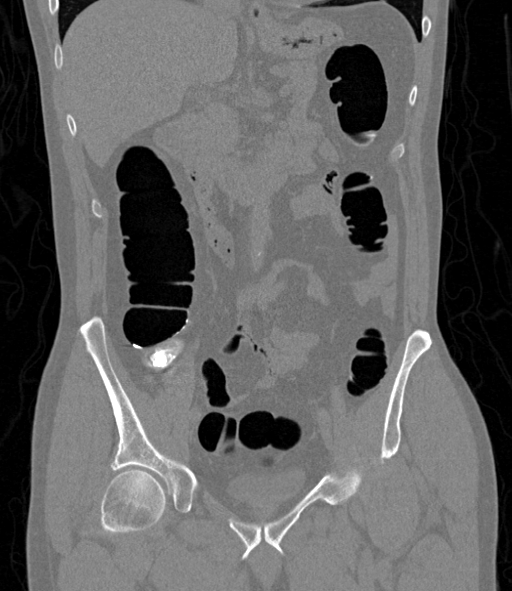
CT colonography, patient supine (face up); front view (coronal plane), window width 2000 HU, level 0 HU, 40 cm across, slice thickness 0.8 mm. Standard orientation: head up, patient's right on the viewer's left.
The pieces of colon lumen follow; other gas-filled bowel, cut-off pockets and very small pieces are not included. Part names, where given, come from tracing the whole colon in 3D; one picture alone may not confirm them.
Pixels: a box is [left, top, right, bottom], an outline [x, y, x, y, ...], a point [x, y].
The open lumen of the colon shows in 10 places.
Ascending colon near the cecum, on the patient's right, at [117, 146, 194, 306]: 5.0 cm wide, gas only. Cecum, on the patient's right, at [123, 308, 186, 346]: 2.9 cm wide, gas, with bright residue at its wall. Cecum, on the patient's right, at outline [173, 340, 180, 341, 181, 348, 169, 364, 162, 368, 152, 367, 147, 364, 144, 359, 146, 351, 154, 347, 164, 345, 165, 343]: 1.7 cm wide, fluid-filled, almost no gas, tagged bright, near 820 HU. Sigmoid colon, on the patient's right, at [198, 413, 224, 451]: 1.7 cm wide, gas-filled, no fluid. Sigmoid colon, near the midline, at [226, 419, 235, 436]: 0.7 cm wide, gas-filled, no fluid. Sigmoid colon, near the midline, at [239, 412, 299, 449]: 2.7 cm wide, filled with gas. Descending colon running into the splenic flexure, on the patient's left, at [326, 45, 386, 134]: 3.7 cm wide, gas-filled, no fluid. Descending colon, on the patient's left, at [341, 187, 386, 250]: 2.7 cm wide, gas-filled, no fluid. Descending colon, on the patient's left, at [343, 173, 368, 187]: 0.9 cm wide, gas only. Junction of the sigmoid and descending colon, on the patient's left, at outline [370, 329, 378, 332, 379, 337, 377, 338, 383, 343, 382, 354, 385, 357, 386, 367, 383, 370, 383, 375, 374, 385, 364, 388, 359, 394, 354, 394, 349, 391, 347, 385, 348, 382, 355, 382, 353, 378, 355, 375, 352, 371, 354, 358, 356, 356, 375, 356, 378, 354, 377, 351, 357, 347, 359, 339, 370, 336, 366, 334, 367, 330]: 2.3 cm wide, no fluid.